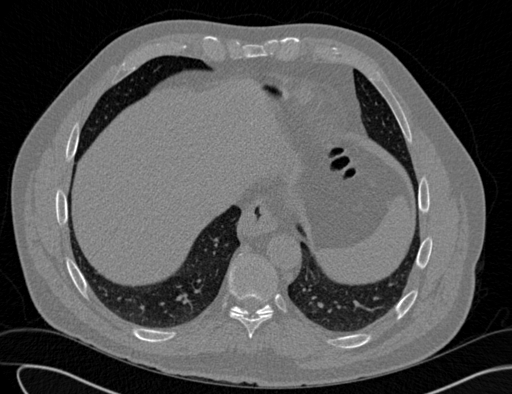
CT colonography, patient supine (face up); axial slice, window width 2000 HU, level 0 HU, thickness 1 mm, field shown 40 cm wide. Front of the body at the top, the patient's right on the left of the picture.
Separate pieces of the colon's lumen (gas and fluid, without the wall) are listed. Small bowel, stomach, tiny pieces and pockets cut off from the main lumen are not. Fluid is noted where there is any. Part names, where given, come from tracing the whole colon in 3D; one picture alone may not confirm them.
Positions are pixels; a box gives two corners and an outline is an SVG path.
The slice lies about 20 cm above the top of the iliac crests. Colon lumen: one piece.
1. Splenic flexure, on the patient's left: x1=331 y1=157 x2=348 y2=168; 0.7 cm wide.